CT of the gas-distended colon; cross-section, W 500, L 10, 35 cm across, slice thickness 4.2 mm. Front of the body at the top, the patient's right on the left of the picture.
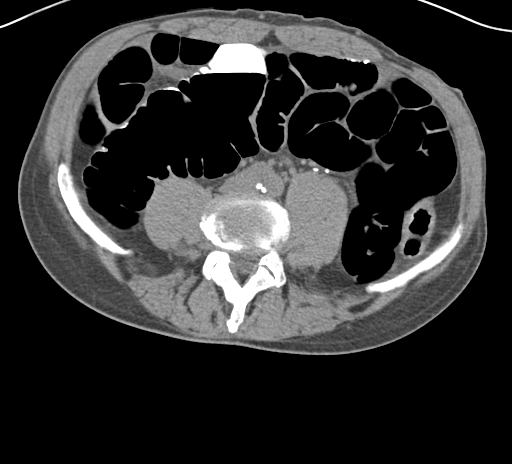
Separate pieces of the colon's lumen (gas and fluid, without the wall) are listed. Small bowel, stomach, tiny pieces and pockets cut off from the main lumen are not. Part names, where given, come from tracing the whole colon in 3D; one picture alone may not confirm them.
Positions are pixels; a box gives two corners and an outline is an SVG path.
Patient prone (face down): fluid settles along the anterior wall.
Level: at the iliac crests. 3 separate pieces of colon lumen.
1. Stretch from the ascending colon to the cecum, on the patient's right: outline M226 44L252 45L263 60L261 91L246 114L256 151L242 155L229 140L238 161L215 176L205 174L202 155L199 175L191 173L186 155L184 175L168 162L166 175H144L152 182L147 198L130 189L141 208L116 204L134 214L132 221L112 220L89 196L94 188L85 171L101 170L93 157L109 152L107 139L127 128L141 108L149 109L156 92H177L184 106H194L181 82L191 86Z; 4.2 cm wide; about 10% fluid, contrast-tagged, about 810 HU, up to 23 mm deep, fluid at x1=197 y1=44 x2=264 y2=76.
2. Descending colon, on the patient's left: x1=405 y1=243 x2=418 y2=253; 0.7 cm wide; filled with gas.
3. Sigmoid-descending junction, on the patient's left: x1=411 y1=210 x2=428 y2=232; 0.9 cm wide; no fluid.